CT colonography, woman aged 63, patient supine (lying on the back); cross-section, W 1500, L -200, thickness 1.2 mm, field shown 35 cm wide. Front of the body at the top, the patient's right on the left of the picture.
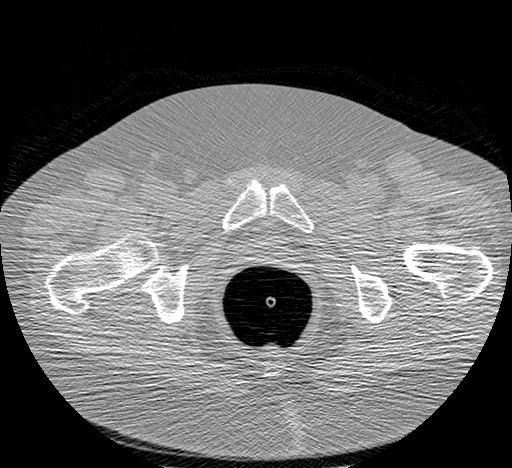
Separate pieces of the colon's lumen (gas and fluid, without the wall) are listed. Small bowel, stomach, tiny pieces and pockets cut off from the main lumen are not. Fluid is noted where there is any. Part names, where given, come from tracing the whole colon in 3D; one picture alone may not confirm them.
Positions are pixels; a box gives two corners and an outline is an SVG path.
Height: about 16 cm below the top of the iliac crests. The open lumen of the colon shows in one place.
| Part | Side | Place | Width | Content |
| --- | --- | --- | --- | --- |
| rectum | near the midline | x1=223 y1=267 x2=311 y2=346 | 4.9 cm | gas, with bright residue at its wall |